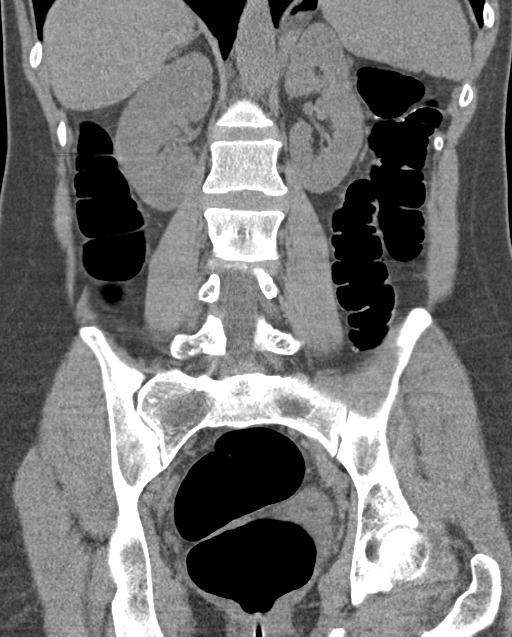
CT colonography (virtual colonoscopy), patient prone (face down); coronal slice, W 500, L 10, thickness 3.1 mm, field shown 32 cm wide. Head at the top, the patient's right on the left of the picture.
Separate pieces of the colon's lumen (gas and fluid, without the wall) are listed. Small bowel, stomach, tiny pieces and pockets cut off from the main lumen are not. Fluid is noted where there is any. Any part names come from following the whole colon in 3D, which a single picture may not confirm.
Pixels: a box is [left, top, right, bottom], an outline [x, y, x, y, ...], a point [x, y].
The open lumen of the colon shows in 9 places.
Ascending colon near the hepatic flexure, on the patient's right, at [76, 156, 127, 195]: 1.9 cm wide. Ascending colon, on the patient's right, at [78, 197, 141, 235]: 2.1 cm wide. Ascending colon near the hepatic flexure, on the patient's right, at [80, 126, 110, 153]: 1.5 cm wide. Ascending colon, on the patient's right, at [86, 235, 142, 279]: 2.6 cm wide. Rectosigmoid region, across the midline, at outline [254, 430, 275, 432, 297, 449, 303, 464, 298, 485, 282, 499, 233, 516, 204, 536, 184, 536, 176, 519, 176, 501, 190, 470, 209, 455, 229, 462, 233, 450, 219, 447, 221, 437]: 4.4 cm wide. Rectum, across the midline, at [188, 521, 314, 611]: 4.8 cm wide. Descending colon near the sigmoid colon, on the patient's left, at outline [359, 181, 368, 183, 371, 199, 366, 202, 373, 207, 369, 220, 359, 224, 373, 228, 367, 234, 378, 239, 380, 247, 380, 255, 368, 262, 383, 264, 386, 276, 379, 284, 388, 286, 392, 292, 388, 318, 383, 324, 385, 330, 366, 345, 352, 338, 352, 333, 362, 329, 351, 324, 349, 318, 366, 312, 372, 305, 344, 307, 338, 289, 351, 282, 337, 283, 333, 276, 334, 264, 343, 261, 336, 256, 333, 238, 344, 233, 335, 229, 334, 223, 347, 201, 349, 187]: 2.3 cm wide. Descending colon near the left colic (splenic) flexure, on the patient's left, at [358, 74, 422, 117]: 2.5 cm wide. Transverse colon near the left colic (splenic) flexure, on the patient's left, at outline [419, 109, 438, 112, 439, 120, 436, 124, 412, 120, 432, 128, 425, 135, 421, 167, 408, 162, 396, 167, 399, 172, 420, 173, 420, 178, 407, 181, 421, 183, 423, 188, 420, 204, 392, 205, 399, 211, 417, 211, 422, 220, 421, 224, 409, 225, 421, 230, 420, 241, 414, 242, 419, 245, 418, 251, 413, 256, 398, 258, 392, 255, 381, 223, 381, 202, 373, 175, 384, 163, 371, 137, 378, 125, 398, 125]: 2.5 cm wide.